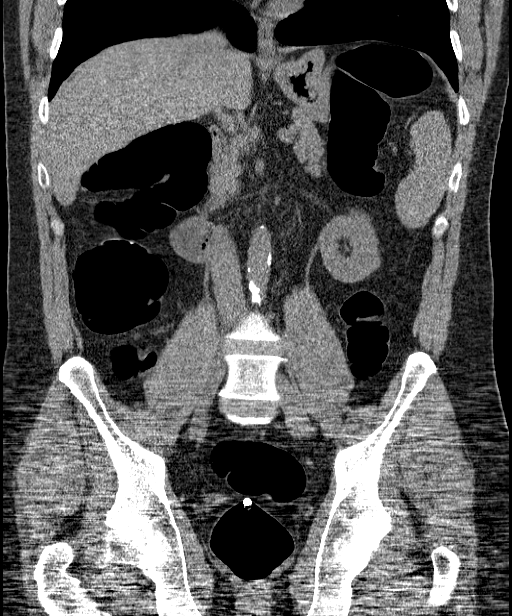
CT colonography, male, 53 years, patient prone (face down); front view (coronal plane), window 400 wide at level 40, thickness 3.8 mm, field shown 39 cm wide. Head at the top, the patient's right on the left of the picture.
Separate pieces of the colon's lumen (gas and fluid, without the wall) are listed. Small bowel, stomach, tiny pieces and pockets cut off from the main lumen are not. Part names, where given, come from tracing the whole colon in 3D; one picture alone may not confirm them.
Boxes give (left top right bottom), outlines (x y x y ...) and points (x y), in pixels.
The open lumen of the colon shows in 10 places.
1. Loop of colon, on the patient's right: (74 242 167 333); 4.9 cm wide; gas only.
2. Loop of colon, on the patient's right: (91 166 105 187); 0.9 cm wide; gas-filled, no fluid.
3. Loop of colon, on the patient's right: outline (182 123 200 126 208 134 210 151 201 197 185 209 157 200 158 205 172 210 173 216 166 224 147 229 134 225 136 231 130 232 114 220 102 217 103 206 126 205 165 186 173 176 163 170 158 177 138 185 113 186 99 164 103 158 148 134 169 126 175 129); 3.8 cm wide; no fluid.
4. Loop of colon, on the patient's right: (114 348 138 376); 1.5 cm wide; no fluid.
5. Rectum, near the midline: outline (241 503 242 506 237 507 239 510 249 507 242 517 249 528 253 518 262 516 253 515 253 504 257 508 255 510 277 522 292 542 288 555 277 565 270 565 274 567 271 570 262 576 247 579 235 573 235 569 227 563 231 560 221 559 211 545 217 524); 3.6 cm wide; gas-filled; some tagged residue lies along the wall.
6. Loop of colon, across the midline: (213 443 304 499); 3.6 cm wide; filled with gas.
7. Loop of colon, on the patient's left: (329 73 388 195); 4.2 cm wide; gas only.
8. Loop of colon, on the patient's left: (339 46 430 96); 3.5 cm wide; no fluid.
9. Loop of colon, on the patient's left: (341 293 380 317); 1.8 cm wide; gas only.
10. Loop of colon, on the patient's left: (348 324 387 376); 2.6 cm wide; no fluid.